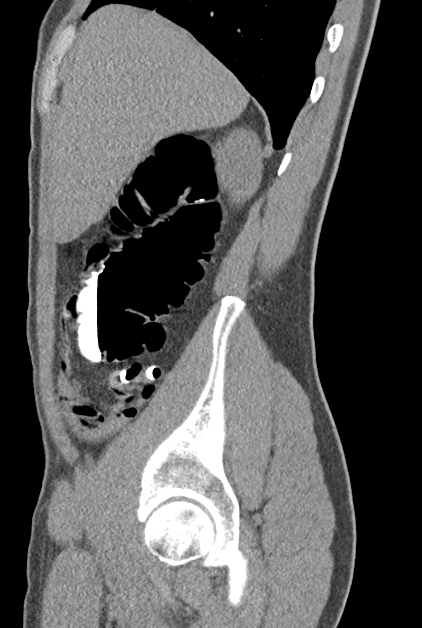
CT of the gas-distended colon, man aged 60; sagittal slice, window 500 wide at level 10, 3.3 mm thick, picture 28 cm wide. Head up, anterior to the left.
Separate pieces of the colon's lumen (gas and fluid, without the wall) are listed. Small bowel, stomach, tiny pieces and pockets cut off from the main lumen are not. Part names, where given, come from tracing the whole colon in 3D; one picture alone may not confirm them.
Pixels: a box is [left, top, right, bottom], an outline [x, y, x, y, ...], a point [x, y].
Patient prone (face down): fluid settles along the anterior wall.
The plane lies 9 cm right of the midline. 5 separate pieces of colon lumen.
Cecum near the ascending colon at outline [204, 204, 217, 205, 217, 226, 211, 234, 211, 246, 199, 250, 208, 258, 194, 260, 200, 267, 200, 276, 191, 283, 185, 278, 180, 281, 187, 288, 180, 303, 166, 301, 167, 310, 154, 311, 153, 318, 130, 305, 122, 309, 142, 318, 141, 327, 157, 324, 163, 333, 160, 345, 150, 348, 148, 341, 143, 340, 140, 351, 121, 357, 113, 355, 110, 360, 106, 348, 83, 352, 79, 344, 79, 318, 83, 312, 78, 301, 82, 290, 89, 286, 92, 272, 114, 254, 122, 253, 126, 242, 139, 241, 145, 231, 166, 224, 186, 206]: 4.4 cm wide, 15% of it is fluid, tagged (1200 HU), up to 18 mm deep, fluid at [78, 265, 105, 352]. Transverse colon near the hepatic flexure at [112, 209, 131, 229]: 0.6 cm wide, gas only. Transverse colon near the hepatic flexure at outline [126, 187, 129, 188, 131, 195, 137, 203, 138, 208, 144, 215, 151, 220, 150, 221, 144, 221, 143, 223, 138, 224, 122, 208, 120, 204, 120, 199, 125, 198, 127, 196, 125, 192]: 1.0 cm wide, filled with gas. Cecum at [121, 364, 138, 379]: 0.5 cm wide, both gas and fluid. Hepatic flexure at outline [179, 136, 184, 136, 185, 140, 191, 137, 194, 145, 206, 148, 215, 193, 188, 201, 196, 186, 195, 181, 188, 182, 175, 197, 175, 202, 163, 212, 158, 212, 134, 184, 135, 175, 146, 160, 157, 158, 161, 142, 172, 137, 177, 145]: 2.9 cm wide, gas only.